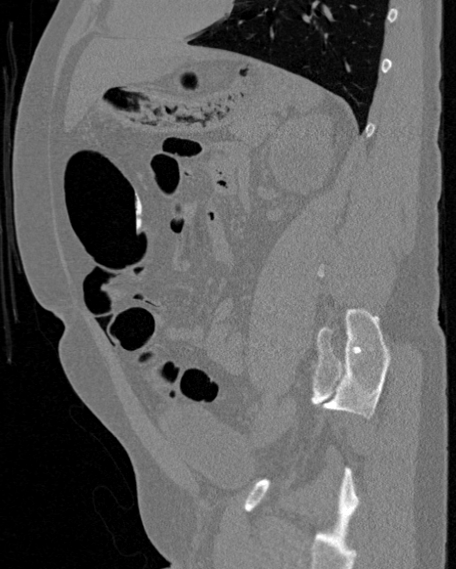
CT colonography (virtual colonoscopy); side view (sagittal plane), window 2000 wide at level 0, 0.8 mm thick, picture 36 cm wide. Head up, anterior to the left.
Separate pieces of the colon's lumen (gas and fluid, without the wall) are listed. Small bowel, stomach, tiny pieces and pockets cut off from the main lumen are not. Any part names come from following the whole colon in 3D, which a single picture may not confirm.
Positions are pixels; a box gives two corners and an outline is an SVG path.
Position: supine (face up), as the fluid layers on the posterior side.
The plane lies 5 cm left of the midline. Colon lumen: 5 pieces.
Colonic loop at x1=65 y1=151 x2=146 y2=268: 5.6 cm wide, under 5% fluid, tagged (740 HU), up to 5 mm deep, fluid at x1=134 y1=195 x2=140 y2=228. Colonic loop at x1=111 y1=308 x2=153 y2=349: 2.8 cm wide, gas only. Colonic loop at x1=162 y1=362 x2=177 y2=381: 1.0 cm wide, gas-filled, no fluid. Colonic loop at x1=181 y1=369 x2=217 y2=400: 2.1 cm wide, gas only. Colonic loop at x1=184 y1=75 x2=195 y2=86: 0.8 cm wide, gas only.